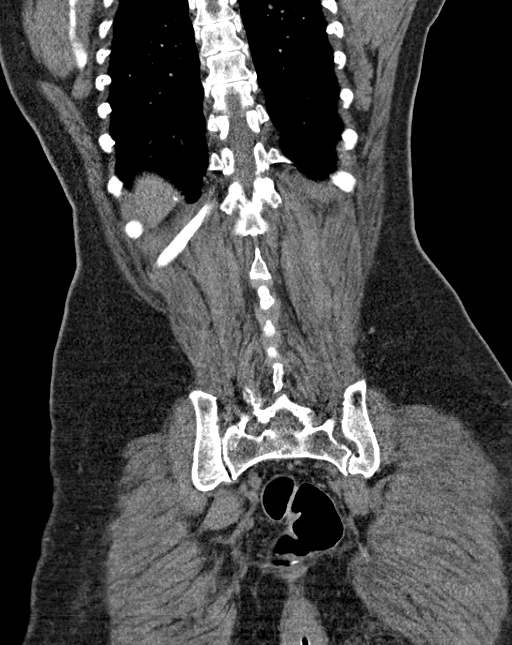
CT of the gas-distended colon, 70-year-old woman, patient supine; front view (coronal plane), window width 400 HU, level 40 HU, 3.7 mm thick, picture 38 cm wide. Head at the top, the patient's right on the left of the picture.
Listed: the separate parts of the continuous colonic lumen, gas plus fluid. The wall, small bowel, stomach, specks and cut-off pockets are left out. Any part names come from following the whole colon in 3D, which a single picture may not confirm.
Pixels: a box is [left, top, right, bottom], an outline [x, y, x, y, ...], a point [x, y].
2 separate pieces of colon lumen.
| Part | Place | Width | Content |
| --- | --- | --- | --- |
| upper rectum or lowest sigmoid colon | [264, 480, 291, 518] | 1.7 cm | gas-filled, no fluid |
| rectum near the sigmoid colon | outline [303, 485, 311, 486, 330, 501, 341, 531, 339, 537, 325, 548, 313, 548, 305, 544, 302, 546, 305, 552, 298, 554, 279, 548, 279, 544, 284, 538, 296, 543, 301, 542, 294, 524, 301, 518, 303, 511, 296, 510, 294, 505] | 3.1 cm | filled with gas |